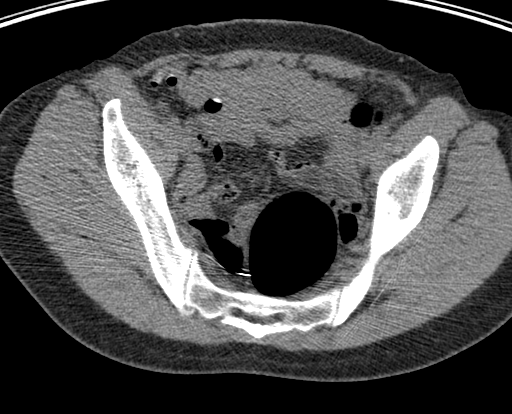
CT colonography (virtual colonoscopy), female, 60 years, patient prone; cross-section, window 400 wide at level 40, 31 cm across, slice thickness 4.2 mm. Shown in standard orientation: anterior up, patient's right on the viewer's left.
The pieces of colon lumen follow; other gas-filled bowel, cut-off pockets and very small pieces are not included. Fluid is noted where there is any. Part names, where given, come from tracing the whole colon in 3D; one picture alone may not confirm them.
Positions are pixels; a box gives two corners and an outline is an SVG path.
Height: about 8 cm below the iliac crests. One piece of colon lumen.
1. Rectosigmoid region: x1=251 y1=196 x2=334 y2=293; 4.8 cm wide.